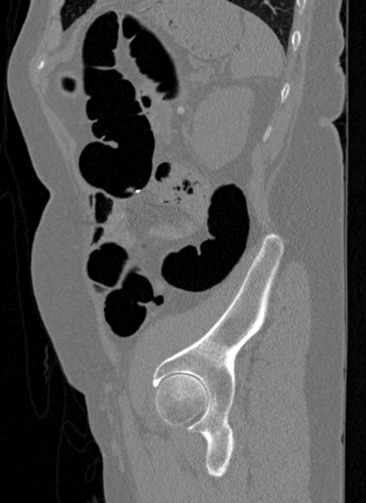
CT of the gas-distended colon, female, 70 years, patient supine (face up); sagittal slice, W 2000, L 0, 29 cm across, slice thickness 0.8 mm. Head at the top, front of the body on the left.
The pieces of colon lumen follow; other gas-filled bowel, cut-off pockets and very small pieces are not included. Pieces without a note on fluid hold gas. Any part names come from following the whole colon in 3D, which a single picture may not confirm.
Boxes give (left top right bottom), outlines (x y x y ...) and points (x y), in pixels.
The plane lies 7 cm left of the midline. The open lumen of the colon shows in 5 places.
| Part | Place | Width |
| --- | --- | --- |
| colon | outline (110 11 118 26 115 47 110 50 114 64 91 67 114 70 131 84 133 99 141 111 136 114 146 118 153 137 148 179 139 189 127 186 123 192 131 194 126 197 112 195 88 182 79 165 82 152 91 142 113 149 119 147 117 141 103 139 105 134 98 137 93 132 92 126 98 119 88 117 87 102 91 96 84 81 86 35 95 20) | 3.4 cm |
| colon | (88 243 126 286) | 2.6 cm |
| colon | outline (132 271 147 280 152 295 161 296 162 302 157 304 152 299 145 302 138 300 136 303 145 308 144 318 135 331 124 336 112 329 106 320 104 308 107 296 121 289) | 2.7 cm |
| colon | outline (125 17 131 17 142 29 152 34 168 55 176 83 172 96 163 98 169 92 158 90 161 82 141 72 136 61 137 58 131 54 130 47 137 34 130 37 124 35 123 20) | 2.4 cm |
| colon | outline (229 184 241 191 248 217 247 236 240 256 224 278 203 290 188 290 169 283 162 274 168 255 191 246 199 256 202 243 215 240 209 231 209 208 214 193) | 3.1 cm |